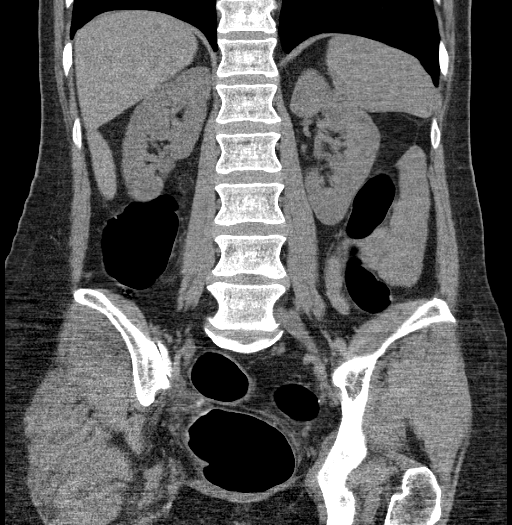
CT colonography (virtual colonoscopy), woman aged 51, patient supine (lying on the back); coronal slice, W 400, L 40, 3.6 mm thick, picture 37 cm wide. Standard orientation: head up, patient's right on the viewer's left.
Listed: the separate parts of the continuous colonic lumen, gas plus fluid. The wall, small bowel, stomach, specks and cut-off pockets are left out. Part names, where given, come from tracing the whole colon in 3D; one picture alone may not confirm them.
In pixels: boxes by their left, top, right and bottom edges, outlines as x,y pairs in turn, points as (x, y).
The open lumen of the colon shows in 7 places.
Ascending colon near the right colic (hepatic) flexure, on the patient's right, at (l=104, t=205, r=176, b=288): 4.6 cm wide, gas only. Right colic (hepatic) flexure, on the patient's right, at (l=154, t=197, r=175, b=208): 0.7 cm wide, filled with gas. Rectum near the sigmoid colon, near the midline, at (l=190, t=410, r=293, b=491): 5.2 cm wide, gas-filled, no fluid. Sigmoid colon, near the midline, at (l=193, t=354, r=246, b=400): 3.0 cm wide, gas-filled, no fluid. Sigmoid colon, on the patient's left, at (l=278, t=386, r=315, b=418): 2.1 cm wide, no fluid. Descending colon near the sigmoid colon, on the patient's left, at outline (352,263,354,268,356,267,369,273,377,283,383,284,386,288,387,302,381,307,377,309,361,307,351,295,347,276,348,272,353,267): 2.1 cm wide, gas only. Descending colon, on the patient's left, at (l=350, t=178, r=392, b=235): 2.4 cm wide, no fluid.